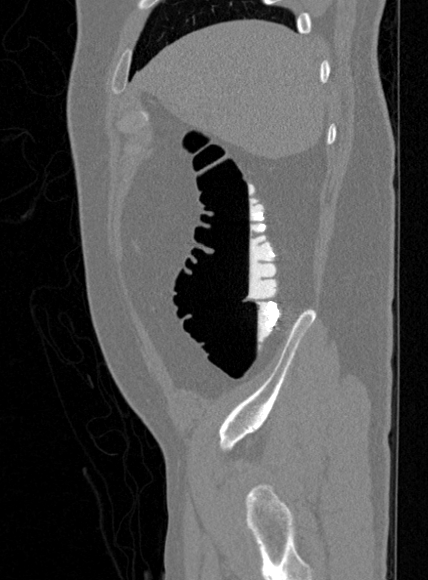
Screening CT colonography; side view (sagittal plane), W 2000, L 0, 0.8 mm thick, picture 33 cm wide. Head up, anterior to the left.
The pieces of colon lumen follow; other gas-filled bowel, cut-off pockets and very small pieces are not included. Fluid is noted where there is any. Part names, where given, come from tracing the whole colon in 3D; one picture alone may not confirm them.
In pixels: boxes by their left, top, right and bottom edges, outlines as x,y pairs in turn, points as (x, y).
Position: supine, as the fluid layers on the back side.
The plane lies 13 cm right of the midline. The open lumen of the colon shows in 3 places.
Stretch from the ascending colon to the cecum at outline (228,159,239,163,241,178,252,184,252,196,263,207,265,229,253,235,265,237,274,253,274,295,240,300,274,302,279,310,238,377,209,360,205,342,184,328,193,315,179,317,174,301,179,274,193,273,187,259,198,262,192,250,215,251,194,237,196,227,211,228,201,215,215,213,200,200,197,177): 4.9 cm wide, fluid fills about 20%, tagged bright, near 790 HU, up to 25 mm deep, fluid at (l=245, t=181, r=276, b=297) and (l=254, t=301, r=279, b=349). Ascending colon near the right colic (hepatic) flexure at (l=183, t=131, r=208, b=152): 1.5 cm wide. Ascending colon near the right colic (hepatic) flexure at outline (211,144,214,144,215,146,219,147,224,153,215,160,196,170,193,165,193,159,196,155,210,146): 1.2 cm wide.